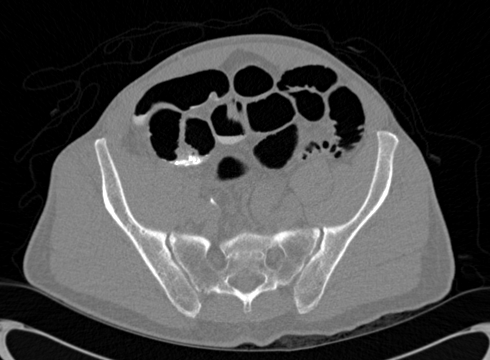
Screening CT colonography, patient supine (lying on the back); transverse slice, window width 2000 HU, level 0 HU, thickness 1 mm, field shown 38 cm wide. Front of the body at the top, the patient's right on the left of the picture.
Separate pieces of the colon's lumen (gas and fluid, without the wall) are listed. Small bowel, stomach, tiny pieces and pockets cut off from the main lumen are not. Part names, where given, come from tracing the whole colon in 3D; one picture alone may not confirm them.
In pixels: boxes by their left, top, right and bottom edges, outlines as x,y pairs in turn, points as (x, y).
The slice lies about 7 cm below the top of the iliac crests. Colon lumen: 2 pieces.
1. Sigmoid colon, near the midline: (l=218, t=158, r=241, b=178); 1.5 cm wide; no fluid.
2. Sigmoid colon near the descending colon, on the patient's left: (l=329, t=87, r=363, b=147); 2.4 cm wide; gas-filled, no fluid.
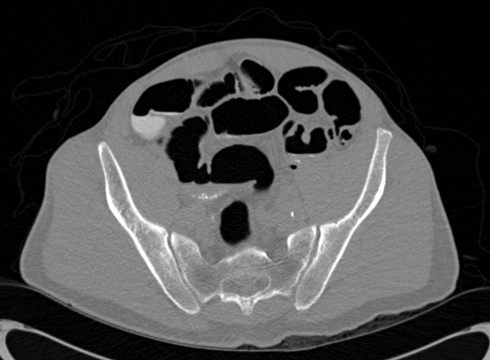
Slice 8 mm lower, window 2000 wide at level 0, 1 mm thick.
The open lumen of the colon shows in 4 places.
1. Sigmoid colon, on the patient's right: outline (195,117,206,124,197,141,197,169,205,164,209,175,212,160,222,149,250,146,265,156,272,170,269,185,255,187,257,180,254,178,237,182,231,193,219,199,202,200,185,195,167,147,173,131); 2.9 cm wide; 20% of it is fluid, up to 16 mm deep, fluid at (l=181, t=181, r=236, b=200).
2. Upper rectum or lowest sigmoid colon, near the midline: (l=220, t=202, r=248, b=242); 2.1 cm wide; filled with gas.
3. Sigmoid colon, on the patient's left: outline (298,125,300,125,303,129,300,134,300,140,306,145,310,143,311,132,314,129,320,128,326,141,325,147,318,152,287,151,286,140,288,137,291,137,295,134,295,132,298,130); 1.2 cm wide; filled with gas.
4. Sigmoid colon, on the patient's left: outline (335,80,347,84,359,105,359,119,351,124,340,125,337,128,337,134,334,121,338,119,338,116,336,114,330,114,326,110,323,98,325,88); 2.4 cm wide; gas-filled, no fluid.
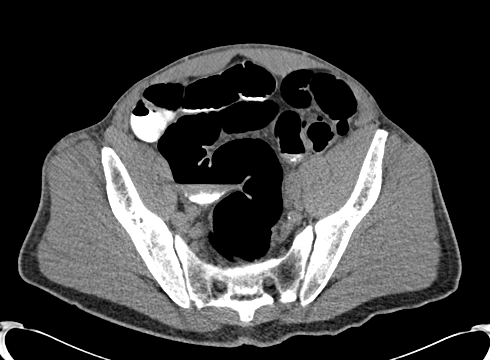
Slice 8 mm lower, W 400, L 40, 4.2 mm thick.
4 separate pieces of colon lumen.
1. Sigmoid colon near the rectum, near the midline: outline (211,113,217,118,217,134,210,143,199,145,204,154,195,162,197,167,207,160,206,167,210,169,215,152,230,142,257,140,268,146,281,172,279,209,268,228,267,246,250,257,234,252,217,234,214,212,222,201,237,193,253,202,253,195,244,189,252,175,249,172,240,181,231,182,214,201,191,201,179,196,171,165,159,149,167,129,181,118); 3.9 cm wide; fluid fills about 10%, about 150 HU, up to 18 mm deep, fluid at (l=176, t=181, r=230, b=203).
2. Sigmoid colon, on the patient's left: (l=277, t=112, r=302, b=152); 1.7 cm wide; gas only.
3. Sigmoid colon, on the patient's left: (l=309, t=123, r=330, b=149); 1.4 cm wide; gas-filled, no fluid.
4. Sigmoid colon, on the patient's left: outline (323,75,332,77,334,82,342,82,353,97,354,108,344,119,347,127,344,133,338,132,338,124,341,122,341,118,339,116,333,118,331,111,325,111,314,93,313,82); 2.4 cm wide; gas only.